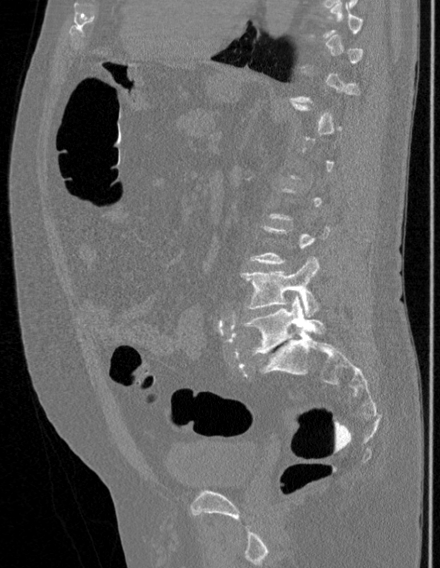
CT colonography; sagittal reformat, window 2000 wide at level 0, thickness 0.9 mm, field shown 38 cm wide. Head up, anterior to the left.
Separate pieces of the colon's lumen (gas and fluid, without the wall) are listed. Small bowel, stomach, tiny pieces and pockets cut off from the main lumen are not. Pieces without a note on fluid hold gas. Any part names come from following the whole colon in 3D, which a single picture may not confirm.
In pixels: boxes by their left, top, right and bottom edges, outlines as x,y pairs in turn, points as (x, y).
Position: supine, as the fluid layers on the back side.
The plane lies 2 cm left of the midline. 5 separate pieces of colon lumen.
1. Colonic loop: (l=57, t=78, r=121, b=205); 4.8 cm wide; gas-filled; some tagged residue lies along the wall.
2. Colonic loop: (l=110, t=346, r=140, b=384); 2.2 cm wide.
3. Colonic loop: (l=171, t=389, r=251, b=436); 3.3 cm wide.
4. Rectum: outline (296,465,328,466,330,467,330,473,317,479,312,479,291,492,284,493,281,487,283,487,285,483,281,481,281,478,287,468); 1.9 cm wide.
5. Colonic loop: (l=292, t=410, r=351, b=458); 3.8 cm wide; about 25% fluid, tagged (870 HU), up to 19 mm deep, fluid at (l=330, t=416, r=351, b=455).